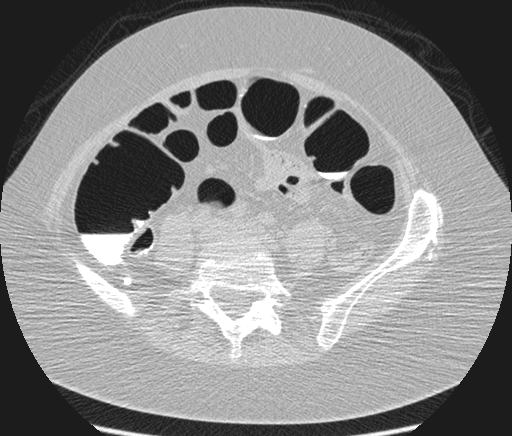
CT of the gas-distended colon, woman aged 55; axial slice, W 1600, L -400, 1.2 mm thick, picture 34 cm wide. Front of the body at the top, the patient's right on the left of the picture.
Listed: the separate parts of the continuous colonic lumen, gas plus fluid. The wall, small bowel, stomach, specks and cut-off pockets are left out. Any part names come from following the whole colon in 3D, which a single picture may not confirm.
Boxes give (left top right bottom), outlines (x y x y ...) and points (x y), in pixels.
Position: supine, as the fluid layers on the back side.
Height: about 2 cm below the top of the iliac crests. Colon lumen: 5 pieces.
1. Cecum near the ascending colon, on the patient's right: outline (124 131 148 140 177 163 184 176 178 188 170 186 165 202 147 210 148 217 142 226 136 224 136 217 130 219 132 230 119 262 106 264 83 242 75 219 76 201 91 163 99 164 96 157 106 145 118 147 120 143 114 137); 4.6 cm wide; fluid fills about 15%, tagged (1280 HU), up to 22 mm deep, fluid at (136 218 144 226) and (81 232 130 264).
2. Transverse colon, near the midline: (242 79 298 139); 3.4 cm wide; 5% of it is fluid, tagged (350 HU), up to 7 mm deep, fluid at (250 130 273 139).
3. Transverse colon, on the patient's left: outline (318 97 323 97 331 100 333 103 332 107 309 124 305 124 306 109 309 103 313 99); 1.2 cm wide; gas-filled, no fluid.
4. Transverse colon, on the patient's left: outline (340 110 364 130 368 146 366 152 349 169 345 169 342 176 326 178 319 174 314 165 317 157 307 154 305 142); 3.2 cm wide; 5% of it is fluid, tagged bright, near 1700 HU, up to 6 mm deep, fluid at (319 170 344 178).
5. Junction of the sigmoid and descending colon, on the patient's left: (350 166 393 213); 2.6 cm wide; filled with gas.